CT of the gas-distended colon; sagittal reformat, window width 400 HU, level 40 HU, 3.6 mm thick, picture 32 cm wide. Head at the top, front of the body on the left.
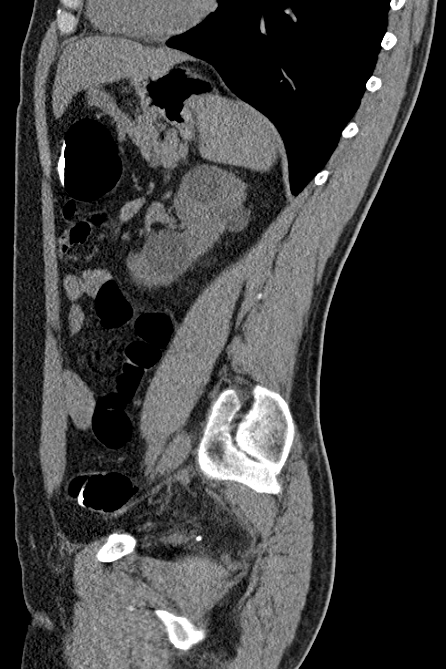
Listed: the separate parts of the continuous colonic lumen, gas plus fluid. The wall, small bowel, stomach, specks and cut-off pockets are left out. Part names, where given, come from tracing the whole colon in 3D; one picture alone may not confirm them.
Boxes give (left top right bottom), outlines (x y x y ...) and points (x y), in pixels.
The fluid lies against the anterior wall of the bowel, so the patient is prone.
The plane lies 5 cm left of the midline. Colon lumen: 2 pieces.
Transverse colon at (58 121 120 198): 4.1 cm wide, 5% of it is fluid, contrast-tagged, about 940 HU, up to 7 mm deep, fluid at (58 143 67 182). Sigmoid colon at (83 474 134 510): 2.2 cm wide, gas-filled; some tagged residue lies along the wall.